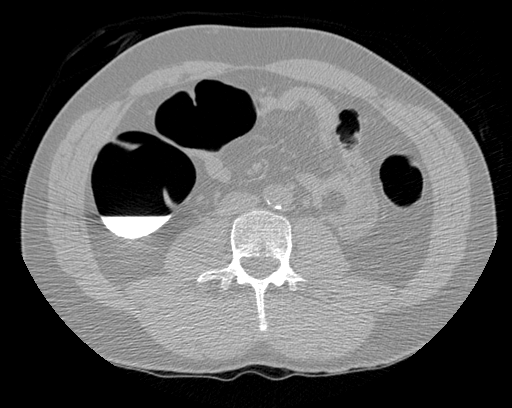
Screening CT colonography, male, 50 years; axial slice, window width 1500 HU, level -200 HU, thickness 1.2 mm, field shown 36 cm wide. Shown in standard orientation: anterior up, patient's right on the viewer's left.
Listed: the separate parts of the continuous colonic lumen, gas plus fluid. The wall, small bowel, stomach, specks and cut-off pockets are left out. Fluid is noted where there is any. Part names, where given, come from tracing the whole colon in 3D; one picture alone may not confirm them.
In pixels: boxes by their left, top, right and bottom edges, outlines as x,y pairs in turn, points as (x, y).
Patient supine (face up): fluid settles along the back wall.
Level: about 4 cm above the top of the iliac crests. Colon lumen: 3 pieces.
1. Ascending colon, on the patient's right: (l=92, t=131, r=195, b=237); 4.9 cm wide; about 15% fluid, tagged (1580 HU), up to 18 mm deep, fluid at (l=103, t=213, r=168, b=237).
2. Transverse colon, on the patient's right: (l=155, t=80, r=255, b=150); 3.9 cm wide.
3. Descending colon, on the patient's left: (l=380, t=156, r=422, b=205); 2.6 cm wide.